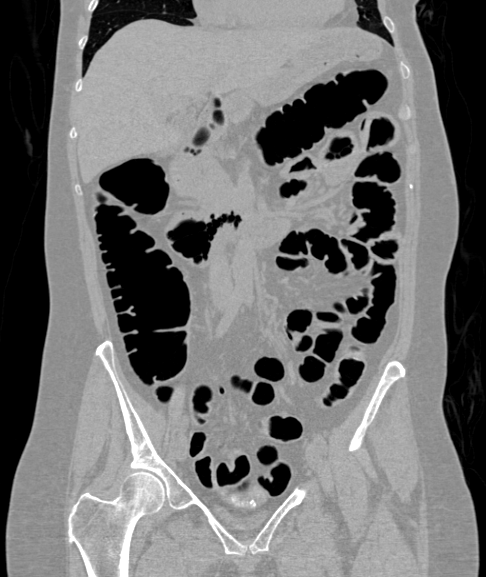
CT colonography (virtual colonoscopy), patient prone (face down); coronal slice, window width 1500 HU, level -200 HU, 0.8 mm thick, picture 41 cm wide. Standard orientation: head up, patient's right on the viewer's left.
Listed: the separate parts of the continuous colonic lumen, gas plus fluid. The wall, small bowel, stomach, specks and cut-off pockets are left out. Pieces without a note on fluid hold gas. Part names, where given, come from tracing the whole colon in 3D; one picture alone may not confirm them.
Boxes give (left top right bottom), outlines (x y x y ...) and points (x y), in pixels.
Colon lumen: 5 pieces.
| Part | Side | Place | Width |
| --- | --- | --- | --- |
| colonic loop | on the patient's right | outline (101 205 121 209 116 215 135 224 130 234 139 230 153 240 144 251 164 252 171 263 165 268 177 269 186 286 185 324 152 330 185 332 184 364 166 379 155 374 145 383 131 364 129 355 138 349 127 350 124 337 139 331 122 331 118 315 136 313 133 305 119 311 114 305 122 296 111 291 121 285 108 283 107 273 116 269 102 258 108 250 100 248 95 219) | 4.7 cm |
| colonic loop | on the patient's right | (99 159 168 213) | 3.7 cm |
| colonic loop | on the patient's left | outline (366 70 380 72 386 81 385 89 373 103 362 98 365 110 351 120 335 128 324 125 321 138 310 148 301 147 292 157 287 155 281 162 267 163 257 136 266 127 269 116 276 111 283 114 283 107 291 107 297 99 305 104 305 93 316 85 331 81 337 85 338 74 345 77) | 3.5 cm |
| colonic loop | on the patient's left | (271 416 301 440) | 1.8 cm |
| colonic loop | on the patient's left | outline (343 360 353 360 361 362 363 364 363 367 355 383 346 388 347 391 345 395 343 397 335 397 332 400 329 398 328 401 330 405 327 405 324 402 324 399 327 399 331 394 330 388 333 385 343 385 340 379 342 377 339 370 340 364) | 1.7 cm |